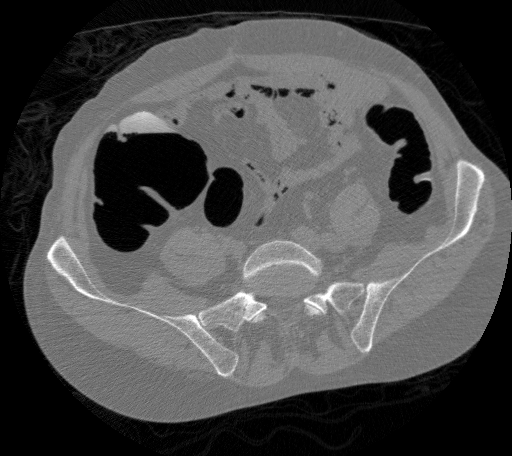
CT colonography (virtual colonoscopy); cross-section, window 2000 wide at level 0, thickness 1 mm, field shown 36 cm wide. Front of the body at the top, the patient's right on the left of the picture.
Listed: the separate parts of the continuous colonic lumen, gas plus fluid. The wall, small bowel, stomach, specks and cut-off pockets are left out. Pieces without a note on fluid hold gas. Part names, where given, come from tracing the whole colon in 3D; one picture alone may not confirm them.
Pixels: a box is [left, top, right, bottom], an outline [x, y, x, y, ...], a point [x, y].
Position: prone, as the fluid layers on the anterior side.
The slice lies about 4 cm below the top of the iliac crests. The open lumen of the colon shows in 3 places.
1. Cecum near the ascending colon, on the patient's right: [94, 110, 207, 251]; 5.1 cm wide; fluid fills about 10%, tagged (330 HU), up to 18 mm deep, fluid at [105, 110, 177, 134].
2. Sigmoid colon, on the patient's right: [204, 168, 242, 226]; 2.5 cm wide.
3. Sigmoid colon near the descending colon, on the patient's left: outline [377, 105, 382, 106, 381, 113, 391, 108, 411, 113, 422, 131, 429, 152, 429, 169, 411, 178, 415, 184, 429, 182, 430, 193, 424, 202, 408, 213, 399, 207, 399, 200, 391, 199, 389, 187, 395, 160, 402, 157, 399, 151, 408, 141, 401, 137, 388, 143, 368, 124, 367, 114]; 2.1 cm wide.